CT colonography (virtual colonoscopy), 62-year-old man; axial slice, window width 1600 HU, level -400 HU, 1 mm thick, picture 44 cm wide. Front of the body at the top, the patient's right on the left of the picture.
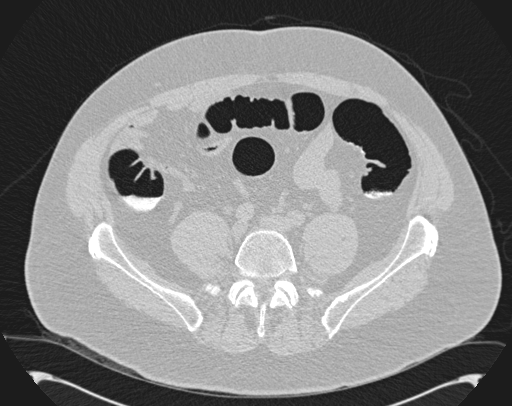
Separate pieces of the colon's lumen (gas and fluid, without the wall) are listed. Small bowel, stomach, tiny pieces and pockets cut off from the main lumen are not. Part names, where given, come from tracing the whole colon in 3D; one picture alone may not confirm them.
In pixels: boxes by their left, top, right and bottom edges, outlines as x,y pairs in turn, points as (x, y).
Position: supine (face up), as the fluid layers on the posterior side.
Height: about 3 cm below the iliac crests. The open lumen of the colon shows in 6 places.
1. Cecum, on the patient's right: outline (122,150,130,150,137,155,128,165,129,167,139,162,143,166,134,176,132,180,134,183,146,169,149,170,150,180,157,178,156,171,162,179,162,193,150,209,137,210,128,205,110,175,111,157); 2.6 cm wide; about 20% fluid, tagged bright, near 400 HU, up to 15 mm deep, fluid at (l=122, t=194, r=160, b=210).
2. Sigmoid colon, on the patient's right: (l=198, t=124, r=208, b=136); 0.8 cm wide; gas only.
3. Sigmoid colon, near the midline: (l=206, t=95, r=288, b=132); 2.2 cm wide; gas-filled, no fluid.
4. Sigmoid colon, near the midline: (l=233, t=137, r=273, b=175); 3.2 cm wide; no fluid.
5. Sigmoid colon, on the patient's left: (l=292, t=93, r=323, b=130); 2.5 cm wide; no fluid.
6. Sigmoid colon near the descending colon, on the patient's left: outline (349,99,377,106,407,149,410,167,389,195,378,198,365,195,362,178,373,169,367,164,380,168,385,168,386,164,366,157,362,145,344,139,334,126,335,109); 3.6 cm wide; 5% of it is fluid, tagged bright, near 200 HU, up to 9 mm deep, fluid at (l=365, t=189, r=392, b=198).